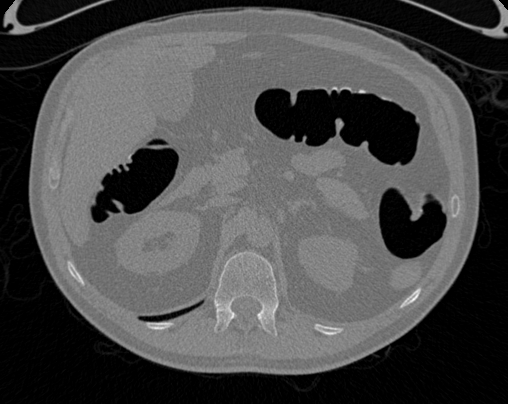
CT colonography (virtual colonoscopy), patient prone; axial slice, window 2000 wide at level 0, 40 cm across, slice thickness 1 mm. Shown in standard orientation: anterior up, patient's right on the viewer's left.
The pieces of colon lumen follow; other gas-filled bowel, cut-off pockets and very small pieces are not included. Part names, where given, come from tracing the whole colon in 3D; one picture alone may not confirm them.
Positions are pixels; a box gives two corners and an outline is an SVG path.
Height: about 15 cm above the iliac crests. Colon lumen: 3 pieces.
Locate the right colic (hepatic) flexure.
On the patient's right, outline M139 149H172L177 155L172 178L142 209L128 213L119 200L111 198L119 211L105 209L107 216L101 221L94 220L92 207L97 204L98 193L105 188L102 181L107 174L112 175L114 169L120 173V165L127 172L130 169L127 164L133 161L132 156Z, 3.3 cm wide, gas-filled, no fluid.
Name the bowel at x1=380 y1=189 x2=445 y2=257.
Descending colon near the left colic (splenic) flexure, 2.9 cm wide, gas only.
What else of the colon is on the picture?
Transverse colon near the left colic (splenic) flexure, on the patient's left, outline M272 89L288 92L292 107L298 93L305 90H324L328 96L332 91L339 95L347 90L394 103L412 114L418 126L414 153L403 164L399 160L392 164L384 162L369 150L366 139L358 145L343 139L340 132L345 123L339 116L334 119V135L321 144L306 143L305 134L300 141L292 133L287 138L280 137L262 124L255 111L259 96Z, 3.9 cm wide, gas-filled; some tagged residue lies along the wall.